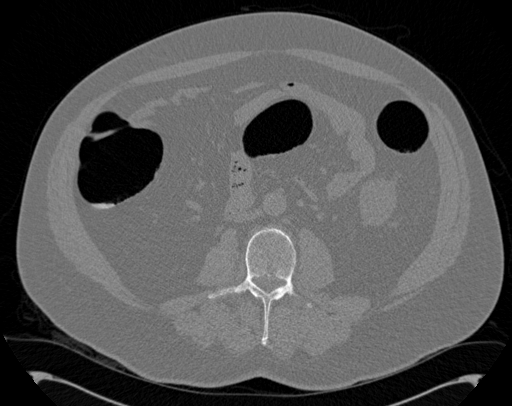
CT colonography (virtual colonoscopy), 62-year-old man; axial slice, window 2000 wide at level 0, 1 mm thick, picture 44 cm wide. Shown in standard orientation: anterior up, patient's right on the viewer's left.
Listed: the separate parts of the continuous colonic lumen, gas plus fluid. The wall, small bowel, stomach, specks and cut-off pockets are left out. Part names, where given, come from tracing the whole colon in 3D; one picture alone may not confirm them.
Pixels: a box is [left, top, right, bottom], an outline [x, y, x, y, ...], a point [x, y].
Patient supine (face up): fluid settles along the posterior wall.
The slice lies about 4 cm above the iliac crests. The open lumen of the colon shows in 3 places.
1. Upper cecum or lowest ascending colon, on the patient's right: [78, 112, 162, 208]; 5.4 cm wide; a little fluid, tagged bright, near 300 HU, up to 7 mm deep, fluid at [91, 201, 114, 208].
2. Sigmoid colon, near the midline: [243, 100, 311, 156]; 4.0 cm wide; filled with gas.
3. Descending colon, on the patient's left: [377, 101, 427, 151]; 4.1 cm wide; filled with gas.